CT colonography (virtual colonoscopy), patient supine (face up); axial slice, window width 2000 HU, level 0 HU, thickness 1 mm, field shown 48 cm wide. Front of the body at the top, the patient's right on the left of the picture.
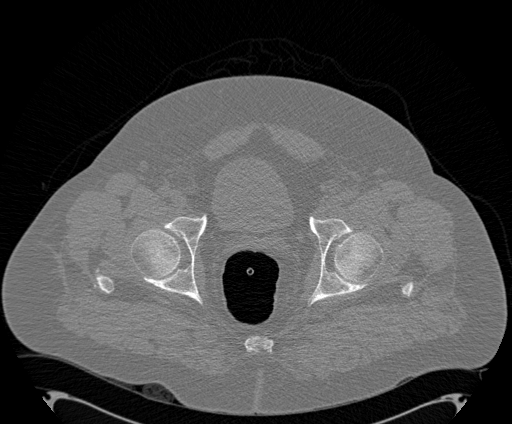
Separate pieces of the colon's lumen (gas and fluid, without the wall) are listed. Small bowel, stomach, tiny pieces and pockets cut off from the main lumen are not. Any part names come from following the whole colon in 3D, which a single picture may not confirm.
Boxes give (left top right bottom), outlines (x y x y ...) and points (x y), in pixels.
The slice lies about 15 cm below the iliac crests. One piece of colon lumen.
Rectum, near the midline, at (223 251 278 323): 4.9 cm wide, gas only.